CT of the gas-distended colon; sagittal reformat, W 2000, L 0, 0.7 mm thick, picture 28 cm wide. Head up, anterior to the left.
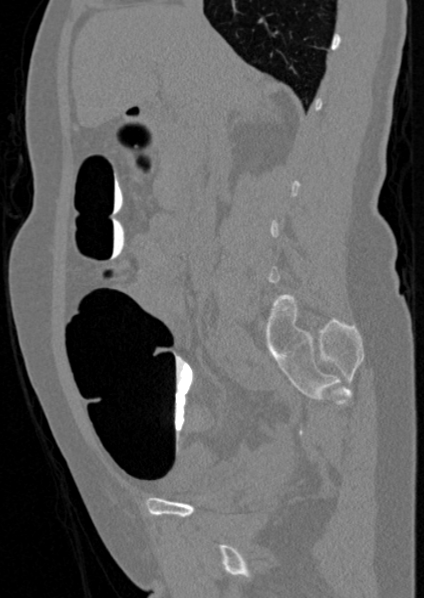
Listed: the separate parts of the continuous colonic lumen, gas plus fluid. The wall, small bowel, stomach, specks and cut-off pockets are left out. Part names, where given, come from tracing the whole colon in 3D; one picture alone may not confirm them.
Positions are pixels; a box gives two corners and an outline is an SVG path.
The fluid lies against the back wall of the bowel, so the patient is supine.
The plane lies 3 cm right of the midline. The open lumen of the colon shows in 5 places.
Cecum at x1=66 y1=288 x2=192 y2=479: 5.7 cm wide, about 5% fluid, tagged (1440 HU), up to 14 mm deep, fluid at x1=172 y1=356 x2=192 y2=454. Transverse colon at x1=75 y1=156 x2=113 y2=259: 2.5 cm wide, filled with gas. Transverse colon at x1=111 y1=219 x2=123 y2=258: 0.6 cm wide, filled with fluid, contrast-tagged, about 1040 HU. Loop of colon at x1=113 y1=179 x2=122 y2=213: 0.5 cm wide, fluid fills about 80%, tagged (1130 HU), up to 6 mm deep, fluid at x1=114 y1=187 x2=122 y2=210. Hepatic flexure at x1=119 y1=125 x2=147 y2=146: 1.3 cm wide, gas only.